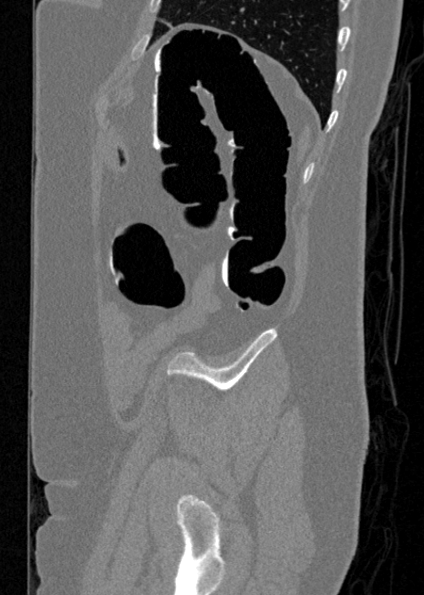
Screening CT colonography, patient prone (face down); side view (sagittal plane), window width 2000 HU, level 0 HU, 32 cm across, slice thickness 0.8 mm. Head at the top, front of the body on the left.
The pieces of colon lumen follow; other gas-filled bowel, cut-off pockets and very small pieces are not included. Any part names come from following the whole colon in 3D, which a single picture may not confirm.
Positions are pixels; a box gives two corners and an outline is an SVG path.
The plane lies 10 cm left of the midline. 2 separate pieces of colon lumen.
Transverse colon at x1=109 y1=224 x2=184 y2=307: 4.5 cm wide, about 5% fluid, tagged bright, near 370 HU, fluid at x1=109 y1=255 x2=120 y2=283. Stretch from the descending colon to the transverse colon at outline M184 30L235 38L285 120L290 144L282 175L284 239L272 259L248 270L282 271L283 285L270 304L242 296L223 281L226 253L253 239L234 237L239 229L229 212L240 202L231 149L244 146L228 144L234 131L224 127L214 94L200 79L188 89L202 108L199 122L214 136L216 173L227 196L217 203L211 222L198 226L185 215L201 203L180 202L163 185L166 168L179 164L162 158L171 144L153 143L154 61L157 50Z: 4.1 cm wide, fluid fills about 5%, tagged (680 HU), up to 8 mm deep, fluid at x1=153 y1=48 x2=162 y2=144, x1=228 y1=138 x2=236 y2=146, x1=229 y1=204 x2=236 y2=220 and x1=222 y1=256 x2=229 y2=286.